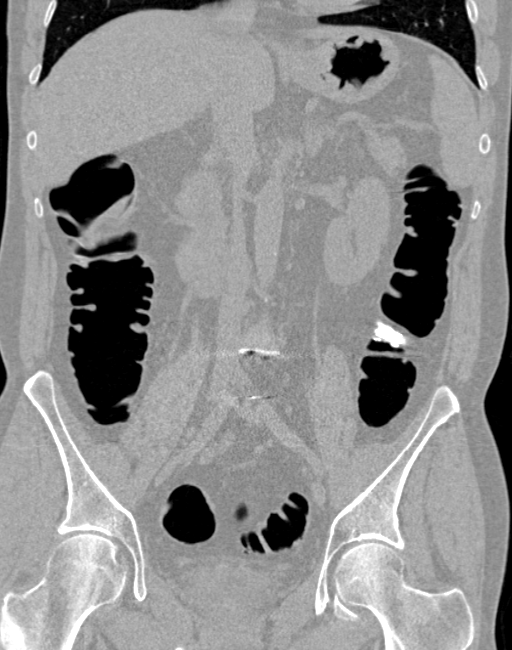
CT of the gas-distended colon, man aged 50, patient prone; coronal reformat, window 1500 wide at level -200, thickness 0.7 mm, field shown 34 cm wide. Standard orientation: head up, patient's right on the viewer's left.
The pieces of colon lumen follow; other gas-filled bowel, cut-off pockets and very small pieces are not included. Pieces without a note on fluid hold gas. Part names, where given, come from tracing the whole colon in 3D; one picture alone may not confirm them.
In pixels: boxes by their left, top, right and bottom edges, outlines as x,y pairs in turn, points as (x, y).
10 separate pieces of colon lumen.
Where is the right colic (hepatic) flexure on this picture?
On the patient's right, outline (103,156,114,157,104,164,104,168,119,169,124,164,129,166,133,176,130,192,92,218,86,218,83,224,68,210,53,208,51,191,66,186,80,166), 3.1 cm wide; on the patient's right, (l=58, t=217, r=77, b=236), 0.7 cm wide.
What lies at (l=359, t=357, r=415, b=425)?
Sigmoid-descending junction, 3.0 cm wide.
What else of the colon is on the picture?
Ascending colon, on the patient's right, (l=67, t=256, r=152, b=423), 4.1 cm wide.
Ascending colon near the right colic (hepatic) flexure, on the patient's right, outline (128,234,131,234,133,236,132,240,129,242,129,244,132,247,129,249,113,250,112,252,95,255,86,255,78,252,80,249,92,251,100,247,101,245,106,245,114,241,120,241,123,237,127,236), 0.7 cm wide.
Sigmoid colon, on the patient's right, (l=163, t=485, r=214, b=542), 2.9 cm wide.
Sigmoid colon, near the midline, (l=248, t=533, r=263, b=552), 0.6 cm wide.
Sigmoid colon, near the midline, outline (292,493,299,494,307,505,307,510,304,514,303,530,289,546,280,546,277,549,273,549,270,547,262,531,267,529,268,519,271,514,276,514,284,521,289,520,283,509,285,504,293,509,299,508,289,497), 1.8 cm wide.
Descending colon, on the patient's left, outline (378,323,386,324,387,326,402,335,406,343,398,346,398,348,401,350,377,350,368,348,371,341,376,336,374,330,377,327), 1.6 cm wide, fluid fills about 70%, tagged bright, near 1470 HU, fluid at (l=373, t=323, r=406, b=350).
Descending colon, on the patient's left, outline (417,166,429,169,444,182,447,191,456,193,456,206,460,209,458,218,446,216,454,228,445,258,446,293,440,315,425,336,417,336,391,319,381,303,384,294,402,297,391,283,394,273,406,277,418,274,415,269,399,268,394,261,405,234,418,236,412,225,405,224,412,216,405,213,405,194,425,192,430,187,405,189,407,183,422,178,408,176), 2.7 cm wide.